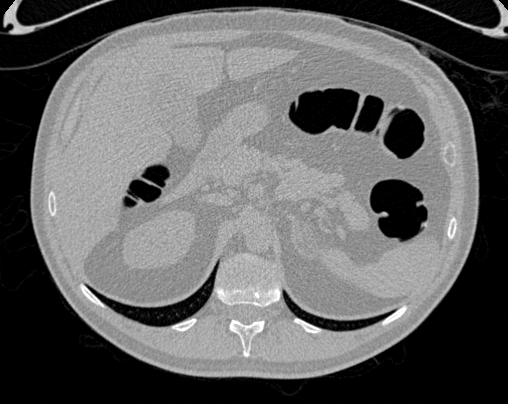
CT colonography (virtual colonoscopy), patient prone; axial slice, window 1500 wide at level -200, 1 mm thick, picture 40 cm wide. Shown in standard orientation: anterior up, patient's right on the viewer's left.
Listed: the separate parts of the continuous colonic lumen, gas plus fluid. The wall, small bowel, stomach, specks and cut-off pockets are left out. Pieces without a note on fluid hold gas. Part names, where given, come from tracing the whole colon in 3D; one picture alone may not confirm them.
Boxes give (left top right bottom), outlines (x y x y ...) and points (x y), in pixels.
Height: about 17 cm above the iliac crests. Colon lumen: 6 pieces.
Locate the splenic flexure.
On the patient's left, (384 109 423 158), 2.8 cm wide.
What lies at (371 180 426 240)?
Descending colon near the splenic flexure, 2.7 cm wide.
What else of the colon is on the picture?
Hepatic flexure, on the patient's right, outline (135 180 141 181 159 189 160 193 157 197 150 201 146 201 136 194 133 196 128 192 131 191 130 185), 1.2 cm wide.
Hepatic flexure, on the patient's right, outline (154 166 162 166 166 169 168 173 168 176 163 180 164 184 162 186 142 175 145 173 147 168), 1.3 cm wide.
Transverse colon, on the patient's left, (289 89 358 133), 3.0 cm wide.
Transverse colon, on the patient's left, outline (367 96 378 98 382 102 382 108 379 117 374 127 368 131 355 128), 1.5 cm wide.